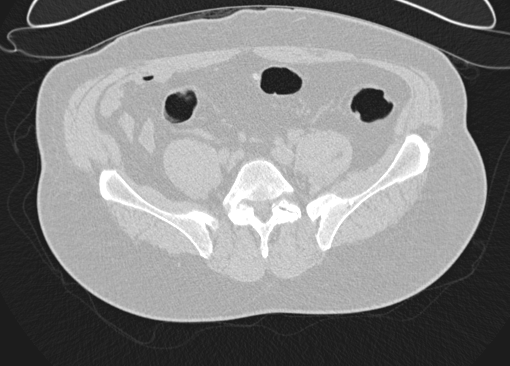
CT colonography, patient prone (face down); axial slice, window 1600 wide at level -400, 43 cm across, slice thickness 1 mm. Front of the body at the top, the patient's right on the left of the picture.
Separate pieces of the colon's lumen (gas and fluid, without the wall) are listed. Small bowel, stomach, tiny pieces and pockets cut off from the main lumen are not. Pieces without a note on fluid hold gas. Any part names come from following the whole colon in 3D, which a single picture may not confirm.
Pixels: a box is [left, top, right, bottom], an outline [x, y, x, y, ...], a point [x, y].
Height: about 3 cm below the iliac crests. Colon lumen: 3 pieces.
1. Sigmoid colon, on the patient's right: [165, 92, 195, 121]; 1.8 cm wide.
2. Sigmoid colon, near the midline: [261, 68, 301, 93]; 2.2 cm wide.
3. Junction of the sigmoid and descending colon, on the patient's left: [351, 89, 392, 121]; 2.4 cm wide.